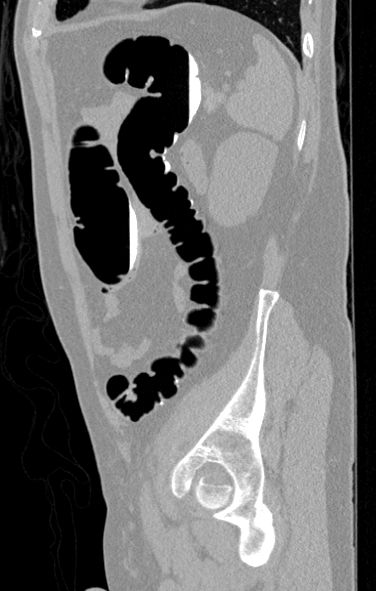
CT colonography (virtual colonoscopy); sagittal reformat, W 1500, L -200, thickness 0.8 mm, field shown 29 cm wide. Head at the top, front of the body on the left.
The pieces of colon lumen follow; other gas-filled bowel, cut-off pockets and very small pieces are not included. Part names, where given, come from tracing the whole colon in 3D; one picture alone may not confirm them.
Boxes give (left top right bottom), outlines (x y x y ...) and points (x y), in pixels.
The fluid lies against the back wall of the bowel, so the patient is supine (lying on the back).
The plane lies 9 cm left of the midline. The open lumen of the colon shows in 6 places.
1. Transverse colon: (69 144 136 283); 4.5 cm wide; fluid fills about 5%, contrast-tagged, about 1610 HU, up to 6 mm deep, fluid at (129 209 136 266).
2. Transverse colon: (73 127 97 144); 1.1 cm wide; gas only.
3. Descending colon running into the left colic (splenic) flexure: outline (141 36 182 47 197 67 200 100 190 122 173 132 161 153 151 148 148 155 161 158 165 175 175 175 171 190 185 189 200 232 209 237 214 306 191 299 193 286 210 282 189 272 205 257 181 257 176 248 183 242 174 244 169 233 175 226 154 217 118 160 118 134 134 105 142 97 162 95 148 90 152 75 137 87 128 82 127 67 117 83 104 72 115 46); 3.7 cm wide; about 5% fluid, contrast-tagged, about 1150 HU, up to 11 mm deep, fluid at (187 55 200 122).
4. Sigmoid colon: (107 375 127 398); 1.4 cm wide; filled with gas.
5. Sigmoid colon near the descending colon: outline (194 339 197 339 199 343 187 347 195 360 191 365 178 362 182 374 172 375 172 382 176 388 173 394 165 397 158 390 159 401 155 399 152 408 143 412 136 420 132 420 128 414 125 415 116 406 118 400 125 395 124 403 129 400 135 403 138 398 133 389 137 386 134 382 135 378 141 373 153 377 156 372 152 370 152 365 161 358 180 360 182 347); 1.7 cm wide; no fluid.
6. Junction of the sigmoid and descending colon: (188 308 213 329); 1.4 cm wide; gas-filled, no fluid.